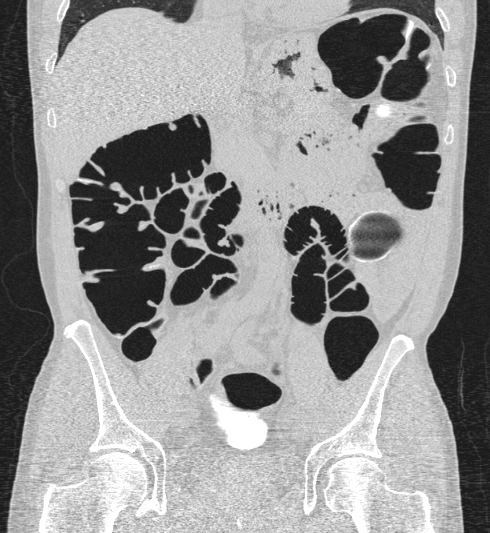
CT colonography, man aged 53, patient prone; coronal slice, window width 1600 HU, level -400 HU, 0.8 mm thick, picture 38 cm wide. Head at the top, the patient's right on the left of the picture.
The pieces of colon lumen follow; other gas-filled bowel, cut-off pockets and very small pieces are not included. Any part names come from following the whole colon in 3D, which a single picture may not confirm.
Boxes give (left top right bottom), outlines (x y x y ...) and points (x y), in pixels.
Colon lumen: 8 pieces.
1. Colonic loop, on the patient's right: outline (188 114 198 128 199 115 208 130 209 162 200 160 199 175 187 169 189 179 180 182 172 171 172 184 162 193 156 185 155 197 145 198 140 185 140 200 119 181 107 186 129 200 112 202 118 214 143 206 149 219 139 220 136 229 152 225 164 238 163 247 146 247 161 255 139 269 164 272 162 298 145 302 154 314 123 334 113 333 83 283 99 283 96 274 116 270 83 272 79 252 85 247 75 244 74 230 95 233 106 222 88 224 87 216 74 223 72 200 93 198 71 196 70 186 104 187 80 176 87 162 106 176 91 159 99 147 158 124 174 131 173 122); 4.4 cm wide; gas, with bright residue at its wall.
2. Colonic loop, near the midline: outline (211 397 221 402 223 407 232 411 251 412 258 415 267 426 264 442 252 449 238 449 231 446 227 442 225 431 219 426 218 417 210 400); 2.9 cm wide; 85% of it is fluid, tagged bright, near 720 HU, fluid at (220 412 267 449).
3. Colonic loop, near the midline: (222 373 280 409); 2.8 cm wide; gas-filled, no fluid.
4. Colonic loop, on the patient's left: (318 14 405 97); 4.3 cm wide; gas-filled, no fluid.
5. Colonic loop, on the patient's left: (324 316 377 379); 3.7 cm wide; no fluid.
6. Colonic loop, on the patient's left: (350 210 401 261); 3.6 cm wide; both gas and fluid.
7. Colonic loop, on the patient's left: (373 124 440 209); 3.5 cm wide; no fluid.
8. Colonic loop, on the patient's left: outline (411 24 414 28 422 30 428 37 428 45 417 54 418 60 424 63 426 81 414 97 402 100 389 99 382 95 383 82 396 62 401 58 404 60 409 57 411 35 414 28 410 28); 2.7 cm wide; gas-filled; some tagged residue lies along the wall.